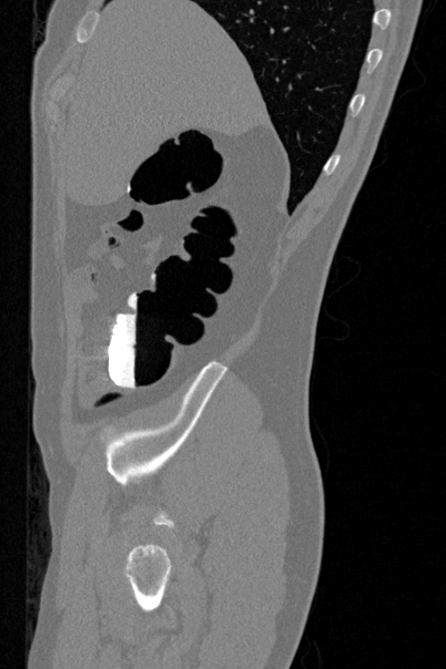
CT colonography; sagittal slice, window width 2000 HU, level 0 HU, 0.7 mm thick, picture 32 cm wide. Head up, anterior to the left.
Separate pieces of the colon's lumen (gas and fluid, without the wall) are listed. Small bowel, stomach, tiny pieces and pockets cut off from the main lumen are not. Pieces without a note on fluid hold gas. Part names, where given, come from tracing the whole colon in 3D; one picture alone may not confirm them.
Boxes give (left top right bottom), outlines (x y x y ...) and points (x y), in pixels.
Position: prone (face down), as the fluid layers on the front side.
The plane lies 10 cm right of the midline. Colon lumen: 2 pieces.
Stretch from the ascending colon to the cecum at outline (211 207 223 209 235 230 228 238 232 253 218 258 231 272 228 287 222 293 204 288 216 306 209 316 191 313 203 325 201 336 195 341 182 343 170 333 164 334 164 341 172 347 168 366 159 378 146 384 121 386 111 378 108 369 108 347 116 315 133 312 128 298 134 292 139 295 145 290 156 291 151 275 161 263 171 256 186 263 192 258 184 238 199 233 191 224 193 219 206 217 202 210): 4.3 cm wide, fluid fills about 20%, contrast-tagged, about 1590 HU, up to 22 mm deep, fluid at (151 272 156 285) and (108 292 138 386). Hepatic flexure at outline (189 131 208 137 213 150 220 156 221 168 216 180 196 192 192 182 188 181 184 186 188 194 182 198 152 204 141 198 136 201 130 192 132 178 139 167 167 141 173 140 179 145 179 136): 3.4 cm wide.